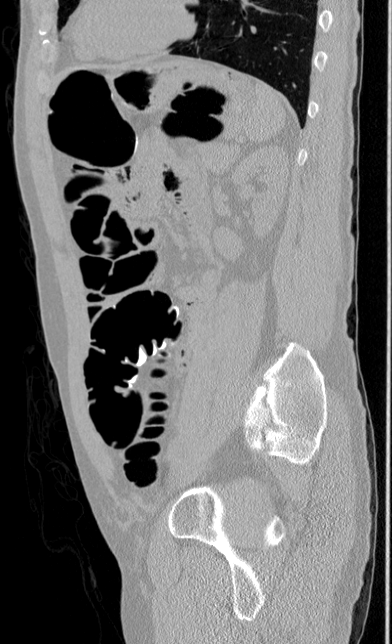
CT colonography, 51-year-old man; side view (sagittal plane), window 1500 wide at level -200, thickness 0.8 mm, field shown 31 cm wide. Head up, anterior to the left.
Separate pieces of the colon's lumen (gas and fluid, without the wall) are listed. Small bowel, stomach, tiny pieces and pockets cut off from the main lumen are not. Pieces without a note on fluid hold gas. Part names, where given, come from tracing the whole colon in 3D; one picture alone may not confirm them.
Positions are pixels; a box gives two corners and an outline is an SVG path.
Patient supine (lying on the back): fluid settles along the posterior wall.
The plane lies 6 cm left of the midline. Colon lumen: 6 pieces.
| Part | Place | Width | Content |
| --- | --- | --- | --- |
| transverse colon | x1=48 y1=71 x2=134 y2=166 | 5.3 cm | gas, with bright residue at its wall |
| sigmoid colon | outline M141 291L165 294L166 312H175L172 324L179 321L180 328L175 338L162 339V347L152 338L155 353L140 343L146 358L133 367L135 380L113 386L125 398L138 394L141 403L132 439L115 447L118 442L108 444L90 415L96 398L89 399L93 387L86 385L84 363L90 348L106 353L91 343L97 319Z | 3.9 cm | a little fluid, tagged bright, near 1150 HU, fluid at x1=152 y1=344 x2=157 y2=353, x1=132 y1=347 x2=146 y2=366 and x1=123 y1=376 x2=136 y2=384 |
| sigmoid colon | x1=124 y1=442 x2=159 y2=486 | 2.1 cm | gas |
| sigmoid colon | x1=142 y1=427 x2=163 y2=437 | 0.8 cm | gas |
| sigmoid colon | x1=152 y1=402 x2=166 y2=410 | 0.7 cm | gas |
| descending colon running into the splenic flexure | x1=162 y1=88 x2=224 y2=140 | 2.5 cm | gas |